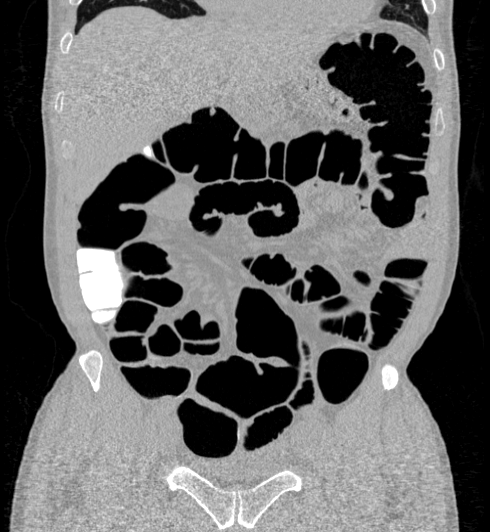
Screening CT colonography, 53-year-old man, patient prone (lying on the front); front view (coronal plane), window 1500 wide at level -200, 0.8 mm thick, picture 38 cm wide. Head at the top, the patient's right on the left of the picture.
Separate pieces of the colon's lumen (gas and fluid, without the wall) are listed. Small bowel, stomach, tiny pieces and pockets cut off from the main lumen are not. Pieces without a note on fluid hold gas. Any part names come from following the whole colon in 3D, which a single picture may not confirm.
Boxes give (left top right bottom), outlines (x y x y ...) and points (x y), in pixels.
The open lumen of the colon shows in 11 places.
1. Loop of colon, on the patient's right: (77 249 122 322); 3.2 cm wide; fluid-filled, almost no gas, tagged (970 HU).
2. Loop of colon, on the patient's right: outline (137 154 167 169 174 180 145 202 118 204 121 212 144 212 144 223 136 235 116 248 83 246 78 239 82 206 113 169); 3.4 cm wide.
3. Loop of colon, on the patient's right: (153 141 164 162); 0.7 cm wide.
4. Loop of colon, on the patient's right: (163 107 265 182); 3.9 cm wide.
5. Loop of colon, on the patient's right: (178 399 236 456); 3.6 cm wide.
6. Loop of colon, across the midline: outline (246 287 263 291 292 321 298 361 294 367 295 385 283 401 241 416 197 390 198 379 209 366 232 356 251 362 259 375 264 372 260 363 277 368 293 366 278 355 257 356 238 348 236 310); 4.0 cm wide.
7. Loop of colon, near the midline: (269 142 283 178); 1.1 cm wide.
8. Loop of colon, on the patient's left: (286 131 361 185); 2.8 cm wide.
9. Loop of colon, on the patient's left: (318 349 367 403); 3.5 cm wide.
10. Loop of colon, on the patient's left: outline (363 34 370 34 371 50 378 34 395 39 392 53 409 49 414 57 405 67 418 63 423 80 415 84 430 93 428 132 420 133 428 138 421 153 426 157 391 154 424 162 407 172 424 178 427 193 415 198 411 219 393 227 372 208 377 189 388 202 394 192 381 181 393 174 379 172 384 154 370 148 368 135 389 121 363 119 360 108 375 105 375 99 353 101 330 83 336 66 320 64 333 44 354 42 360 48); 4.0 cm wide.
11. Loop of colon, on the patient's left: (323 297 346 309); 0.8 cm wide.